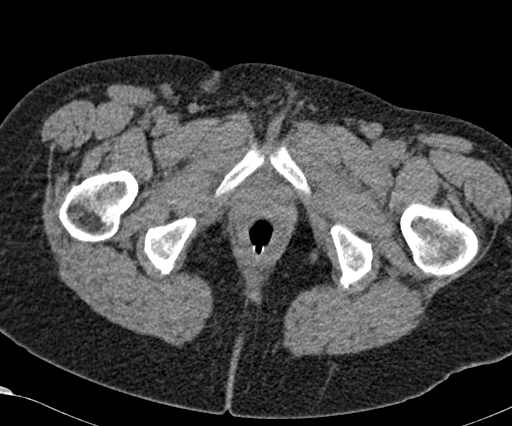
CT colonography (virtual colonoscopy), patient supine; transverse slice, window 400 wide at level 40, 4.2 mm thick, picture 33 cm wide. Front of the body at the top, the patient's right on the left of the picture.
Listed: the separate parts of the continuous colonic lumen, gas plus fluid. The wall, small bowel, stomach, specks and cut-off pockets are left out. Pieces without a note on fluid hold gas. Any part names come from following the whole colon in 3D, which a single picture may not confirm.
Boxes give (left top right bottom), outlines (x y x y ...) and points (x y), in pixels.
Level: about 18 cm below the top of the iliac crests. One piece of colon lumen.
1. Rectum, near the midline: (251 228 269 242); 0.7 cm wide.